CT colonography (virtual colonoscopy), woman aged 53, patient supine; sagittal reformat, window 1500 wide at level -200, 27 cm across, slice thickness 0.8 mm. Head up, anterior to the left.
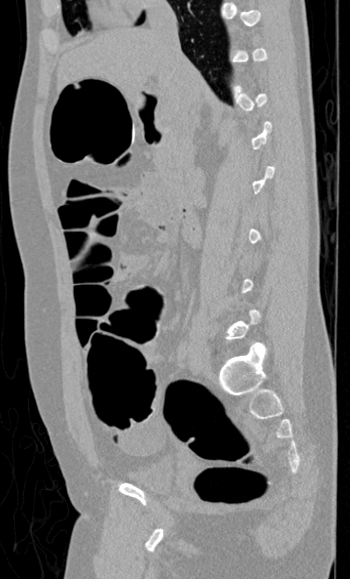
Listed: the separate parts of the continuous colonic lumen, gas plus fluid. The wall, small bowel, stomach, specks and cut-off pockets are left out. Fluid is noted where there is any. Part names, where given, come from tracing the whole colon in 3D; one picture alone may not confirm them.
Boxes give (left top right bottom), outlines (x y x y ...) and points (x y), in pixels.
The plane lies 3 cm right of the midline. The open lumen of the colon shows in 5 places.
Hepatic flexure at (50 79 131 163): 5.3 cm wide, gas, with bright residue at its wall. Cecum at (87 333 155 428): 4.7 cm wide. Cecum near the ascending colon at outline (146 287 154 290 162 300 158 318 154 320 155 331 151 338 138 342 100 327 102 323 111 325 109 317 113 313 131 307 126 301 131 291): 2.6 cm wide. Upper rectum or lowest sigmoid colon at outline (178 380 200 384 216 398 246 442 248 450 245 454 235 460 205 458 189 447 196 439 194 436 183 441 175 434 164 416 164 404 168 386): 4.0 cm wide. Rectum at (194 467 266 502): 2.8 cm wide.